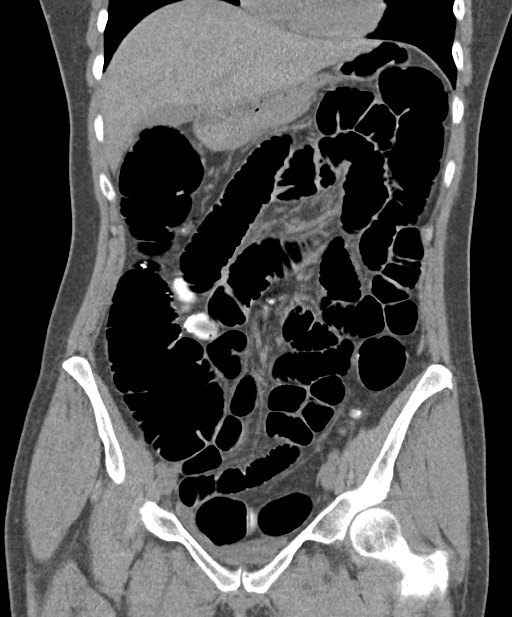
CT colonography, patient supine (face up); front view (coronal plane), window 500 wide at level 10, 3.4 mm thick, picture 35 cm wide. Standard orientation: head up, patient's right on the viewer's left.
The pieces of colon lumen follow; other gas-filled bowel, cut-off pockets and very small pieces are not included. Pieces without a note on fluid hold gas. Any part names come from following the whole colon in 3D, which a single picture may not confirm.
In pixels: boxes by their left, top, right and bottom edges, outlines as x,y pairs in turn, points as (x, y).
7 separate pieces of colon lumen.
Stretch from the ascending colon to the cecum, on the patient's right, at outline (131,270,155,274,165,284,161,296,170,299,160,310,179,330,165,349,183,338,197,343,201,356,193,361,199,368,205,363,211,376,199,388,214,383,221,392,208,437,195,428,203,445,182,458,164,456,163,443,154,445,163,432,149,440,146,419,127,402,128,396,152,390,130,385,121,390,115,381,113,337,107,331,121,327,109,324,111,310,126,303,114,299): 4.0 cm wide. Hepatic flexure running into the ascending colon, on the patient's right, at (l=120, t=126, r=201, b=241): 4.1 cm wide. Transverse colon, on the patient's right, at (l=185, t=314, r=219, b=339): 1.5 cm wide, filled with fluid, tagged bright, near 640 HU. Sigmoid colon, near the midline, at (l=197, t=499, r=245, b=543): 2.9 cm wide. Sigmoid colon, near the midline, at (l=261, t=494, r=309, b=533): 2.2 cm wide. Junction of the sigmoid and descending colon, on the patient's left, at (l=360, t=337, r=404, b=389): 2.6 cm wide. Descending colon running into the splenic flexure, on the patient's left, at outline (408,69,422,69,437,78,446,96,437,168,427,180,426,196,420,198,423,202,419,206,406,195,406,187,392,166,401,117,412,109,407,106,396,113,385,101,381,88,381,76,387,71): 3.0 cm wide.